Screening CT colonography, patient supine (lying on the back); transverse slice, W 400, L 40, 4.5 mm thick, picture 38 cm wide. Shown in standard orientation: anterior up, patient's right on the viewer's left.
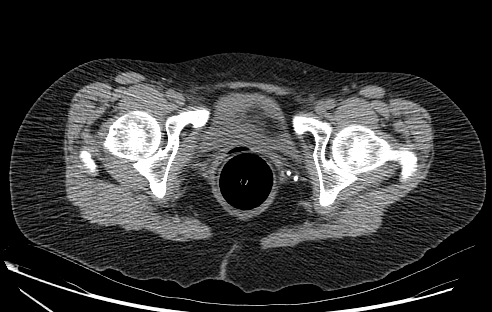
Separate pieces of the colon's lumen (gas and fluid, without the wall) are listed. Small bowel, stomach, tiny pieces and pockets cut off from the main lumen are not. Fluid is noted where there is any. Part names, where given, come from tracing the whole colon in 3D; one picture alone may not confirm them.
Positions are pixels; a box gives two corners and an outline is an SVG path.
Level: about 14 cm below the iliac crests. The open lumen of the colon shows in one place.
| Part | Side | Place | Width |
| --- | --- | --- | --- |
| rectum | near the midline | x1=220 y1=155 x2=271 y2=208 | 3.9 cm |